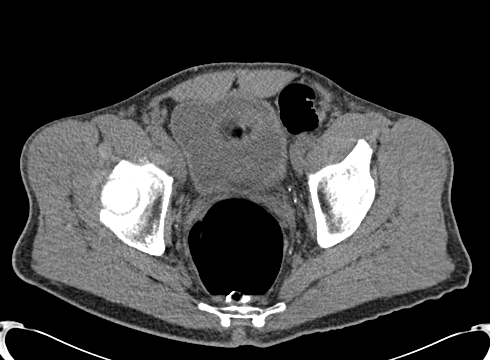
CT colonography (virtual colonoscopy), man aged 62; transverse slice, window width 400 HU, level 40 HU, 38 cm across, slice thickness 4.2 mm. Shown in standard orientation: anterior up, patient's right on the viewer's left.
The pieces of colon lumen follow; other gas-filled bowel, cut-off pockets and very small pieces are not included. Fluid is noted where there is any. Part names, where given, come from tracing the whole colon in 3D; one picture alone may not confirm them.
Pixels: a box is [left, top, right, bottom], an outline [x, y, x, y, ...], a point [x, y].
The fluid lies against the posterior wall of the bowel, so the patient is supine.
Level: about 12 cm below the iliac crests. Colon lumen: 3 pieces.
1. Rectum: [190, 228, 196, 255]; 0.5 cm wide.
2. Rectum, near the midline: [197, 201, 281, 301]; 6.3 cm wide; 5% of it is fluid, up to 9 mm deep, fluid at [215, 290, 259, 301].
3. Sigmoid colon, on the patient's left: [280, 85, 316, 131]; 2.2 cm wide.